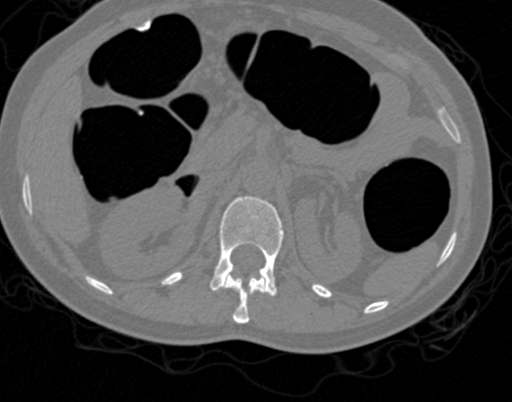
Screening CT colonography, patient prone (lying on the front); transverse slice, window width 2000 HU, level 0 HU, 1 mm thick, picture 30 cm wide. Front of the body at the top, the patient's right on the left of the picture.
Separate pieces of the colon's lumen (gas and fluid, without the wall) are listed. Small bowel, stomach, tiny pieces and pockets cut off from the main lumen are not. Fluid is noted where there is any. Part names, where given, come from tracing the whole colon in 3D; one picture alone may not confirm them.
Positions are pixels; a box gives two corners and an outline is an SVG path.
Height: about 12 cm above the iliac crests. Colon lumen: 6 pieces.
| Part | Side | Place | Width | Content |
| --- | --- | --- | --- | --- |
| ascending colon | on the patient's right | x1=73 y1=105 x2=190 y2=200 | 5.0 cm | gas |
| transverse colon near the hepatic flexure | on the patient's right | x1=89 y1=14 x2=200 y2=97 | 4.3 cm | under 5% fluid, tagged (900 HU), up to 6 mm deep, fluid at x1=135 y1=22 x2=149 y2=32 |
| hepatic flexure | on the patient's right | x1=170 y1=94 x2=207 y2=128 | 1.6 cm | gas |
| transverse colon | near the midline | outline M242 34H254L256 36L248 54L242 75L239 77L228 61L227 48L230 41L234 37Z | 1.3 cm | gas |
| transverse colon | on the patient's left | x1=244 y1=31 x2=378 y2=143 | 5.0 cm | gas |
| descending colon | on the patient's left | x1=364 y1=158 x2=449 y2=251 | 4.8 cm | gas |